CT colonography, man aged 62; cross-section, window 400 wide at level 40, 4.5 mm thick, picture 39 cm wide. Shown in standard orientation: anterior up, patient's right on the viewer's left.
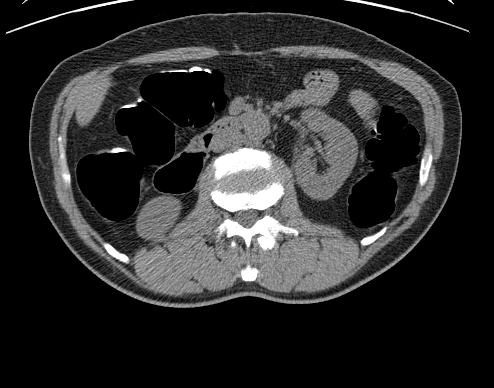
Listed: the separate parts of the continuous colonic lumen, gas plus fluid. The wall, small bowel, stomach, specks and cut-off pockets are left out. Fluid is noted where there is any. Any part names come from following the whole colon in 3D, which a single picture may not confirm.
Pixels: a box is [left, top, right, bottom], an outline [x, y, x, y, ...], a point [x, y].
Patient prone (lying on the front): fluid settles along the front wall.
The slice lies about 8 cm above the iliac crests. 5 separate pieces of colon lumen.
Loop of colon, on the patient's right, at [78, 148, 140, 219]: 3.6 cm wide, under 5% fluid, contrast-tagged, about 450 HU, up to 6 mm deep, fluid at [108, 148, 125, 155]. Loop of colon, on the patient's right, at outline [128, 104, 134, 105, 171, 135, 173, 149, 166, 161, 156, 162, 147, 149, 139, 147, 145, 161, 136, 152, 130, 134, 119, 131, 117, 115, 122, 107]: 2.3 cm wide, a little fluid, tagged bright, near 420 HU, up to 4 mm deep, fluid at [123, 104, 134, 108]. Loop of colon, on the patient's right, at [141, 67, 223, 126]: 3.8 cm wide, 5% of it is fluid, contrast-tagged, about 470 HU, up to 6 mm deep, fluid at [180, 67, 210, 74]. Loop of colon, on the patient's left, at [349, 174, 395, 224]: 2.9 cm wide. Loop of colon, on the patient's left, at outline [385, 109, 392, 111, 389, 117, 390, 121, 397, 115, 405, 119, 399, 128, 400, 132, 410, 126, 418, 138, 409, 148, 411, 151, 417, 148, 416, 153, 394, 168, 377, 166, 375, 164, 383, 160, 370, 158, 367, 155, 367, 145, 370, 141, 381, 142, 383, 140, 381, 137, 383, 133, 379, 128, 382, 112]: 2.3 cm wide.